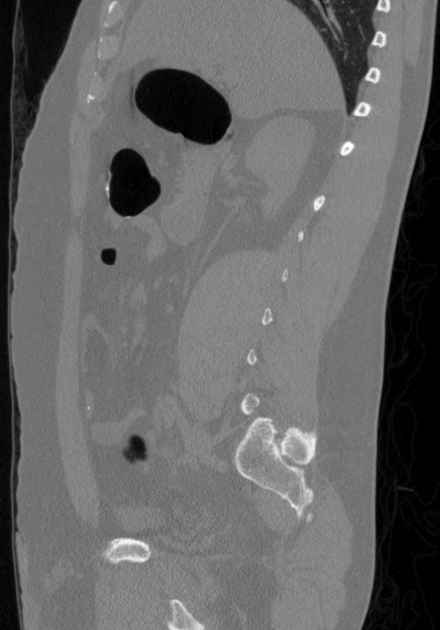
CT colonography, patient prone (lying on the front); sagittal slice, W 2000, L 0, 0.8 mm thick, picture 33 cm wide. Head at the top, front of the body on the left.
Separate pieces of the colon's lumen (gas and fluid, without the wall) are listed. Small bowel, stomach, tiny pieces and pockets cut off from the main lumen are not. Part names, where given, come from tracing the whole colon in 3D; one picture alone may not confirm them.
Pixels: a box is [left, top, right, bottom], an outline [x, y, x, y, ...], a point [x, y].
The plane lies 4 cm right of the midline. 3 separate pieces of colon lumen.
Loop of colon at [105, 150, 159, 215]: 3.4 cm wide, a little fluid, up to 5 mm deep, fluid at [105, 180, 111, 194]. Loop of colon at [133, 438, 143, 455]: 0.6 cm wide, gas-filled, no fluid. Loop of colon at [136, 70, 230, 143]: 4.5 cm wide, no fluid.